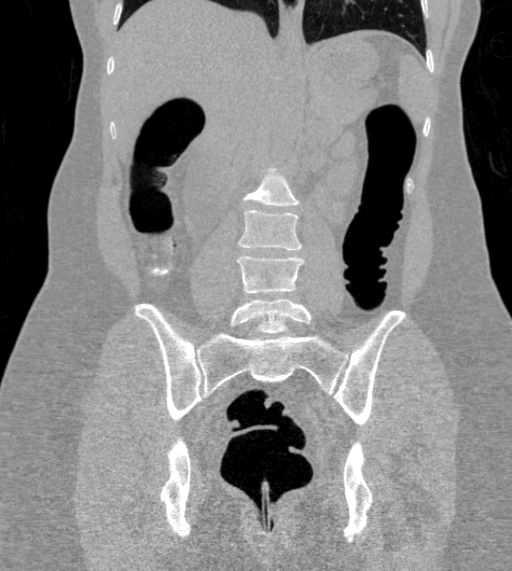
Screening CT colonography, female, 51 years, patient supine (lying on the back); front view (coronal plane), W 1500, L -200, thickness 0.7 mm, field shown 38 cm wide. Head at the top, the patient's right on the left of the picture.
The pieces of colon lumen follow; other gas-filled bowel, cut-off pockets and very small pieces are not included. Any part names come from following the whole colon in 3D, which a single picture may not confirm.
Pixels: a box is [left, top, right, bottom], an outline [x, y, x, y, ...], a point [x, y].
Colon lumen: 3 pieces.
| Part | Side | Place | Width | Content |
| --- | --- | --- | --- | --- |
| right colic (hepatic) flexure running into the ascending colon | on the patient's right | outline [175, 99, 195, 103, 204, 120, 185, 148, 177, 156, 175, 153, 169, 157, 168, 165, 155, 166, 164, 175, 158, 191, 166, 196, 172, 218, 171, 224, 159, 233, 170, 235, 175, 244, 168, 272, 150, 273, 138, 247, 143, 237, 157, 233, 139, 231, 134, 224, 130, 212, 134, 191, 131, 171, 144, 124, 157, 109] | 3.4 cm | almost all gas |
| rectum near the sigmoid colon | across the midline | outline [250, 391, 262, 391, 265, 409, 276, 402, 283, 406, 280, 415, 290, 419, 303, 435, 300, 448, 290, 444, 287, 450, 303, 457, 311, 470, 307, 483, 283, 490, 274, 501, 270, 483, 263, 476, 258, 492, 260, 508, 243, 489, 225, 480, 221, 472, 232, 438, 258, 430, 276, 432, 279, 428, 277, 423, 256, 423, 234, 430, 241, 423, 237, 418, 229, 419, 228, 408] | 3.5 cm | gas only |
| descending colon | on the patient's left | outline [384, 106, 396, 106, 404, 113, 415, 142, 401, 185, 401, 218, 396, 221, 398, 226, 388, 244, 378, 248, 385, 259, 378, 266, 385, 272, 377, 279, 386, 283, 384, 295, 377, 305, 364, 308, 346, 287, 351, 282, 344, 275, 349, 266, 344, 260, 343, 245, 362, 204, 369, 163, 366, 120, 373, 110] | 3.4 cm | no fluid |